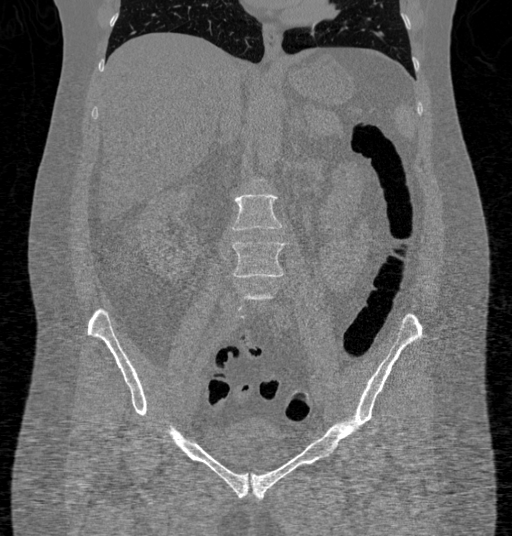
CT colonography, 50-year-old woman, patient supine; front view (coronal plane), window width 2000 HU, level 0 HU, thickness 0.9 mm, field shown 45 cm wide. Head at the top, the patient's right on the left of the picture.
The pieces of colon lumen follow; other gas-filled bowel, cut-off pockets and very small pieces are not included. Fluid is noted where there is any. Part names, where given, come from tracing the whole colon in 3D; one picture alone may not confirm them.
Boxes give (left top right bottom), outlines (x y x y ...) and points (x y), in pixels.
The open lumen of the colon shows in 3 places.
| Part | Side | Place | Width |
| --- | --- | --- | --- |
| sigmoid colon | on the patient's left | (286 399 308 420) | 1.6 cm |
| sigmoid-descending junction | on the patient's left | outline (389 257 396 258 402 264 398 267 401 269 398 274 401 276 398 289 394 290 390 309 369 346 360 353 362 354 354 355 344 346 344 334 363 308 368 307 368 298 373 290 378 289 374 285 374 280 383 265 389 263 387 261) | 2.4 cm |
| descending colon near the left colic (splenic) flexure | on the patient's left | outline (356 126 375 126 389 140 400 160 411 207 411 229 405 237 396 237 391 232 385 189 372 165 372 159 352 147) | 2.5 cm |